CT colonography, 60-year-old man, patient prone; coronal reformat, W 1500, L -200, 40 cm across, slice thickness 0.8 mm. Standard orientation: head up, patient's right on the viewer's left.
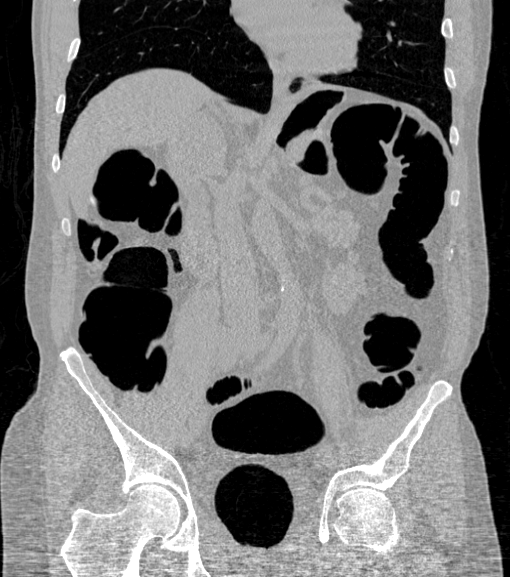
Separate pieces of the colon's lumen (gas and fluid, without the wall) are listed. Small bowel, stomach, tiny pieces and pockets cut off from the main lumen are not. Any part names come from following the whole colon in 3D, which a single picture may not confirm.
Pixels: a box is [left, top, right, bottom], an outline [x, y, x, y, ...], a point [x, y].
The open lumen of the colon shows in 10 places.
Stretch from the ascending colon to the cecum, on the patient's right, at [79, 247, 171, 390]: 5.4 cm wide, no fluid. Transverse colon running into the right colic (hepatic) flexure, on the patient's right, at [93, 150, 177, 232]: 4.2 cm wide, filled with gas. Transverse colon, on the patient's right, at outline [178, 208, 180, 212, 180, 228, 176, 234, 171, 235, 165, 231, 171, 216]: 1.0 cm wide, filled with gas. Sigmoid colon, on the patient's right, at outline [234, 376, 239, 380, 240, 383, 239, 392, 234, 395, 230, 395, 219, 403, 215, 402, 212, 404, 207, 398, 208, 389, 212, 388, 217, 381, 222, 380, 226, 377, 229, 379]: 1.5 cm wide, no fluid. Upper rectum or lowest sigmoid colon, across the midline, at [212, 390, 322, 453]: 4.8 cm wide, filled with gas. Rectum, near the midline, at [215, 465, 292, 547]: 5.6 cm wide, no fluid. Descending colon running into the splenic flexure, on the patient's left, at [331, 104, 400, 193]: 3.7 cm wide, gas-filled, no fluid. Sigmoid colon near the descending colon, on the patient's left, at outline [404, 371, 411, 374, 413, 383, 404, 388, 403, 395, 394, 403, 383, 407, 376, 405, 372, 407, 368, 406, 363, 399, 361, 400, 359, 398, 359, 388, 362, 384, 367, 382, 375, 382, 381, 385, 384, 379, 391, 376, 401, 386, 403, 382, 398, 374]: 1.8 cm wide, gas only. Transverse colon, on the patient's left, at [364, 314, 419, 371]: 3.0 cm wide, gas-filled, no fluid. Splenic flexure running into the transverse colon, on the patient's left, at outline [405, 117, 417, 123, 415, 138, 428, 132, 437, 140, 446, 162, 441, 210, 430, 231, 417, 241, 432, 271, 432, 285, 422, 297, 411, 295, 406, 284, 393, 275, 379, 241, 380, 229, 390, 210, 396, 208, 394, 197, 403, 192, 399, 190, 400, 179, 408, 175, 402, 171, 410, 162, 402, 163, 405, 155, 393, 153]: 3.4 cm wide, filled with gas.